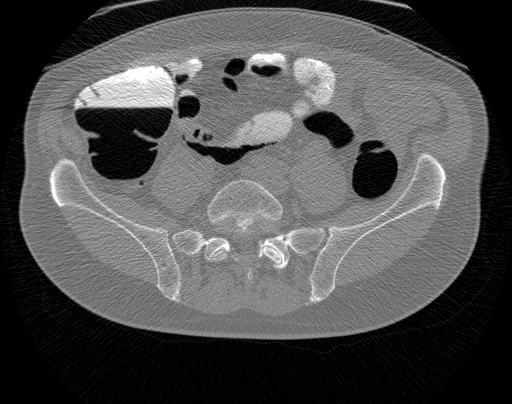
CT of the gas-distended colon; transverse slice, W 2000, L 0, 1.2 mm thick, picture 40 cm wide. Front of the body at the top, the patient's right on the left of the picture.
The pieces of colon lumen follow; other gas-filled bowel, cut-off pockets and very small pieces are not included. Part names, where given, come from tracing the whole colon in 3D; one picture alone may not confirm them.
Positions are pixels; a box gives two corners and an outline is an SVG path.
Patient prone: fluid settles along the anterior wall.
Height: about 3 cm below the top of the iliac crests. Colon lumen: 3 pieces.
| Part | Side | Place | Width | Content |
| --- | --- | --- | --- | --- |
| ascending colon running into the cecum | on the patient's right | x1=74 y1=68 x2=171 y2=178 | 4.7 cm | about 45% fluid, tagged (780 HU), up to 34 mm deep, fluid at x1=74 y1=68 x2=171 y2=110 |
| sigmoid colon | near the midline | x1=224 y1=78 x2=235 y2=90 | 0.5 cm | no fluid |
| sigmoid-descending junction | on the patient's left | x1=353 y1=141 x2=396 y2=197 | 3.1 cm | gas-filled, no fluid |